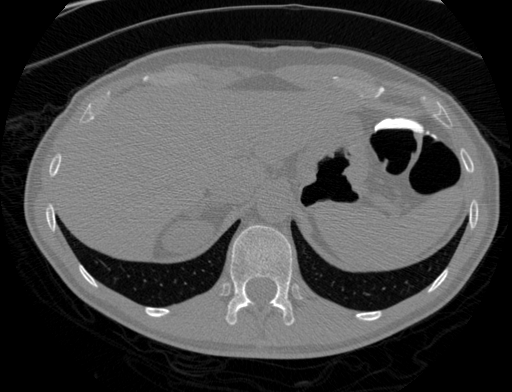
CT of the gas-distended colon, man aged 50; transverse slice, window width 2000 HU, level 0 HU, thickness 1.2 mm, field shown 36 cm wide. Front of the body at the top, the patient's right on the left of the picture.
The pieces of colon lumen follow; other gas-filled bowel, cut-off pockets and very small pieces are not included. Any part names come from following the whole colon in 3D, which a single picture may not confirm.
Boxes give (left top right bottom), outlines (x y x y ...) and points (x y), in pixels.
Patient prone (face down): fluid settles along the anterior wall.
The slice lies about 14 cm above the top of the iliac crests. The open lumen of the colon shows in 2 places.
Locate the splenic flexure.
Descending colon running into the splenic flexure, on the patient's left, (371 118 416 173), 2.8 cm wide, about 25% fluid, tagged bright, near 1130 HU, up to 11 mm deep, fluid at (374 118 416 133); on the patient's left, outline (422 129 429 132 428 136 432 139 432 143 440 142 449 149 459 165 459 176 453 184 430 193 421 193 413 188 409 177 422 151 423 138 426 135), 2.9 cm wide, gas-filled; some tagged residue lies along the wall.
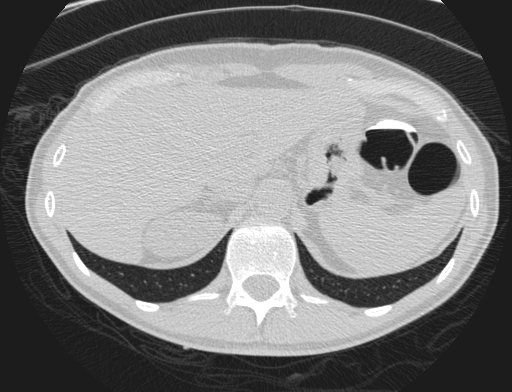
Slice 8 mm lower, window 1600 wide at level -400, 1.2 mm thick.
The open lumen of the colon shows in 2 places.
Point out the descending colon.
On the patient's left, (360 120 416 169), 2.5 cm wide, about 20% fluid, tagged bright, near 1080 HU, up to 9 mm deep, fluid at (369 120 413 132).
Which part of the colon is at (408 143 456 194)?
Splenic flexure, 3.0 cm wide, filled with gas.
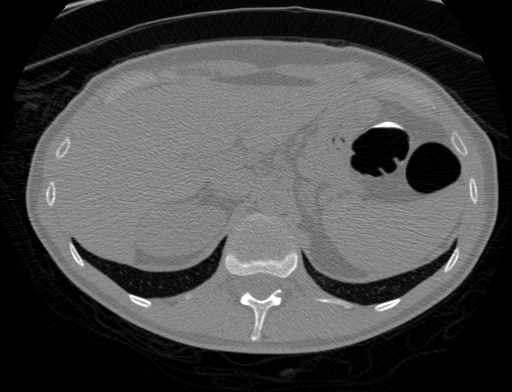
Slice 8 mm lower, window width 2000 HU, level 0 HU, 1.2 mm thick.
2 separate pieces of colon lumen.
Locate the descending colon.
On the patient's left, (351 122 408 175), 2.6 cm wide, about 10% fluid, tagged bright, near 960 HU, up to 6 mm deep, fluid at (372 122 402 130).
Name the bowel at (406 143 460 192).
Splenic flexure, 3.2 cm wide, gas only.